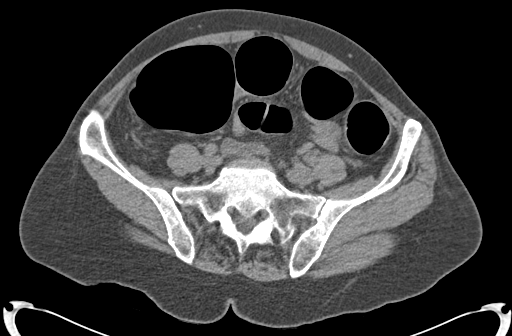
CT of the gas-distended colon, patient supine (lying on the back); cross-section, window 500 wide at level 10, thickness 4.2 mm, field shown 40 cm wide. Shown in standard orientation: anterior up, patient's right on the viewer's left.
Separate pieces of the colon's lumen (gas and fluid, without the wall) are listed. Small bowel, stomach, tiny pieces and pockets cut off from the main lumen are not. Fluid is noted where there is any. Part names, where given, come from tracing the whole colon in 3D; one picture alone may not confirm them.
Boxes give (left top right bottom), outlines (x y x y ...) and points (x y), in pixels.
Level: about 5 cm below the iliac crests. The open lumen of the colon shows in 4 places.
1. Cecum, on the patient's right: (131 46 233 132); 6.4 cm wide.
2. Transverse colon, near the midline: (236 38 291 94); 4.2 cm wide.
3. Transverse colon, on the patient's left: (302 68 352 118); 3.3 cm wide.
4. Junction of the sigmoid and descending colon, on the patient's left: (348 103 387 152); 2.9 cm wide.